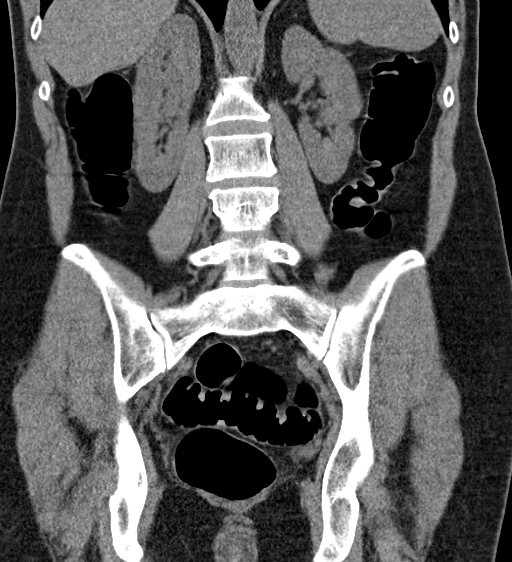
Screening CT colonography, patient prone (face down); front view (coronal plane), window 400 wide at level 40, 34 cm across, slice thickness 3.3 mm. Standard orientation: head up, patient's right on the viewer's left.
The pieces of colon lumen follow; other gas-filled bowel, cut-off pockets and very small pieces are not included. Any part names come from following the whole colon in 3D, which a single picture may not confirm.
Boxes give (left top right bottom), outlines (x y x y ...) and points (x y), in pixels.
11 separate pieces of colon lumen.
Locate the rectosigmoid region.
Near the midline, outline (246 367 252 367 253 369 267 372 269 376 274 378 280 384 279 393 276 393 275 396 270 397 270 394 261 393 255 389 249 389 239 385 238 378), 1.4 cm wide, gas-filled, no fluid.
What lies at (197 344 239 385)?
Sigmoid colon, 1.9 cm wide, no fluid.
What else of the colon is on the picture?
Ascending colon near the hepatic flexure, on the patient's right, (68 75 130 169), 3.5 cm wide, gas only.
Ascending colon, on the patient's right, (89 176 124 205), 1.7 cm wide, gas only.
Sigmoid colon, near the midline, outline (183 380 188 380 182 388 185 392 190 392 198 384 195 397 201 404 206 402 207 393 214 393 218 394 219 404 224 401 228 404 233 395 241 395 244 400 254 401 255 411 270 406 274 411 273 419 280 427 289 419 288 410 295 409 308 425 312 427 314 423 311 436 306 441 275 443 270 442 269 436 258 438 253 432 244 432 238 424 228 424 224 417 193 424 178 421 165 410 164 403), 1.9 cm wide, gas only.
Rectum, near the midline, (177 431 274 498), 3.8 cm wide, gas only.
Sigmoid colon, on the patient's left, (297 387 316 404), 1.0 cm wide, no fluid.
Descending colon, on the patient's left, outline (347 187 349 187 352 191 346 202 346 205 348 207 356 210 362 208 369 208 371 210 371 214 365 222 349 225 337 223 336 214 334 211 335 199 341 196), 1.3 cm wide, no fluid.
Descending colon, on the patient's left, (357 184 376 201), 0.7 cm wide, filled with gas.
Descending colon near the splenic flexure, on the patient's left, outline (399 58 416 66 427 64 433 81 426 116 411 149 401 160 385 168 390 180 381 188 372 172 384 164 378 157 365 155 362 135 369 120 375 119 369 113 371 95 377 89 375 80 401 74 395 66 375 72 374 68 378 64 395 63), 3.7 cm wide, no fluid.
Descending colon, on the patient's left, (369 214 388 234), 1.1 cm wide, gas only.